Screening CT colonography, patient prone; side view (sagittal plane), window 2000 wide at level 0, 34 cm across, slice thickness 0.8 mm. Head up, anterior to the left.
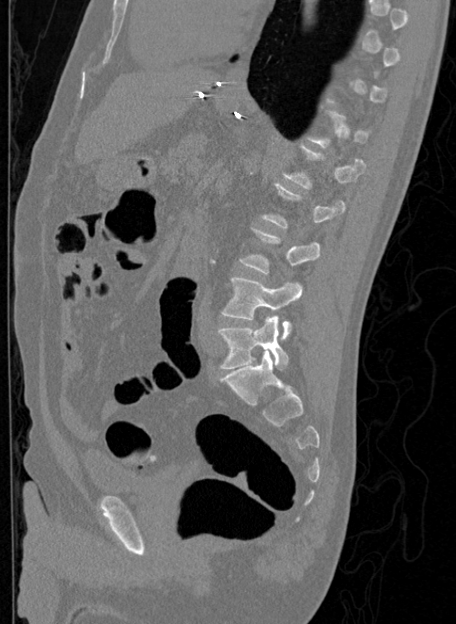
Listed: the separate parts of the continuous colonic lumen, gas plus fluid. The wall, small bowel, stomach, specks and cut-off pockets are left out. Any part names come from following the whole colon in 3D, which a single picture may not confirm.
Pixels: a box is [left, top, right, bottom], an outline [x, y, x, y, ...], a point [x, y].
The plane lies 2 cm left of the midline. 4 separate pieces of colon lumen.
1. Transverse colon: [105, 190, 155, 242]; 2.9 cm wide; gas only.
2. Sigmoid colon: [106, 421, 150, 457]; 2.3 cm wide; gas only.
3. Rectum: [178, 479, 274, 539]; 4.0 cm wide; no fluid.
4. Rectum near the sigmoid colon: outline [211, 415, 223, 415, 240, 423, 279, 457, 294, 481, 289, 508, 276, 509, 250, 489, 246, 469, 234, 476, 214, 469, 196, 437, 200, 421]; 3.7 cm wide; gas-filled, no fluid.